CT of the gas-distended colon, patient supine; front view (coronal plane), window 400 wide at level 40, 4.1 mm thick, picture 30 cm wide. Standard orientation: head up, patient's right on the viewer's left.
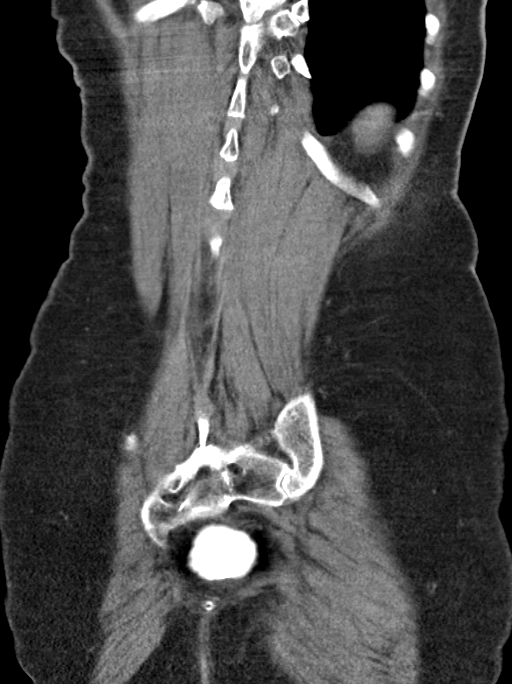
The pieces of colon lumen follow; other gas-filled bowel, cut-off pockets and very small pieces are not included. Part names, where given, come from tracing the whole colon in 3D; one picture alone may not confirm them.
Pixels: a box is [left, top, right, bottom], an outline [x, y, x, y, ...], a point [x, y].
One piece of colon lumen.
1. Rectum near the sigmoid colon: [189, 524, 257, 578]; 3.0 cm wide; fluid-filled, almost no gas, contrast-tagged, about 830 HU.